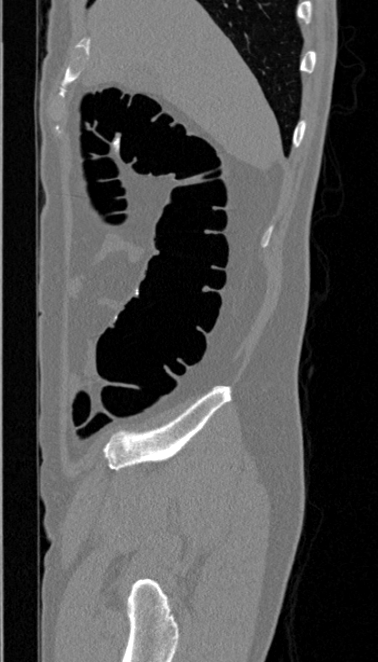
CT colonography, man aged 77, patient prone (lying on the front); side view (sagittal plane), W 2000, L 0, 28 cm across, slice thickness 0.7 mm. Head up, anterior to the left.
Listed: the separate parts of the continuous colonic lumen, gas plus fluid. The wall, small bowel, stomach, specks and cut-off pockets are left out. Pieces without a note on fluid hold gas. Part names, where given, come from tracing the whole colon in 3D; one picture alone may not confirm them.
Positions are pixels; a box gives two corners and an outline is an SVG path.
The plane lies 11 cm right of the midline. Colon lumen: 3 pieces.
1. Loop of colon: outline M112 87L120 99L129 96L127 108L137 94L154 100L160 110L149 121L170 116L168 125L179 124L186 136L208 143L219 165L182 178L174 172L138 173L132 166L136 155L129 162L122 159L121 132L110 141L96 131V119L91 126L84 121L86 130L108 144L107 153L89 152V159L108 157L117 169L116 176L96 181L118 180L124 190L114 198L125 199V208L100 214L83 165L81 104L86 95Z; 3.7 cm wide; gas-filled; some tagged residue lies along the wall.
2. Loop of colon: outline M216 179L226 200L211 209L223 210L226 222L221 230L203 233L224 236L227 260L209 266L225 273L224 284L200 289L220 296L210 330L195 326L204 336L203 353L191 365L178 356L181 374L164 363L175 386L139 412L116 415L102 401L103 388L141 387L100 375L91 353L125 305L139 298L148 263L160 253L156 225L172 191Z; 5.2 cm wide; gas-filled; some tagged residue lies along the wall.
3. Loop of colon: x1=105 y1=213 x2=125 y2=223; 0.7 cm wide.